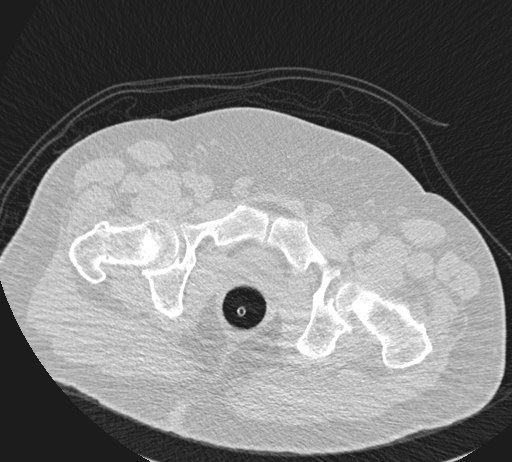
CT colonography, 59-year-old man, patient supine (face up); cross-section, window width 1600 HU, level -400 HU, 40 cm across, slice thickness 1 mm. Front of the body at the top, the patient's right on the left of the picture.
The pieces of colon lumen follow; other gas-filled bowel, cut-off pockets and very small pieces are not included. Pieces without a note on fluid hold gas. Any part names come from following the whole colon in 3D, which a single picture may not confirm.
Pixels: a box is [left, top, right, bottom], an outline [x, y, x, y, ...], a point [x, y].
The slice lies about 16 cm below the top of the iliac crests. One piece of colon lumen.
1. Rectum, near the midline: [223, 288, 265, 328]; 3.0 cm wide.